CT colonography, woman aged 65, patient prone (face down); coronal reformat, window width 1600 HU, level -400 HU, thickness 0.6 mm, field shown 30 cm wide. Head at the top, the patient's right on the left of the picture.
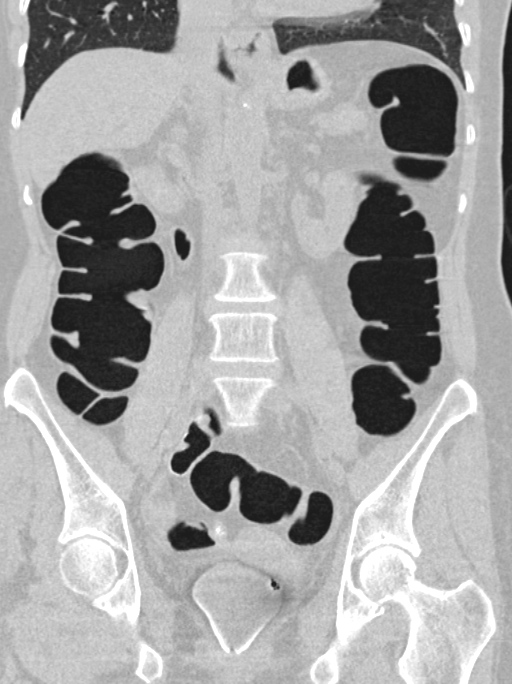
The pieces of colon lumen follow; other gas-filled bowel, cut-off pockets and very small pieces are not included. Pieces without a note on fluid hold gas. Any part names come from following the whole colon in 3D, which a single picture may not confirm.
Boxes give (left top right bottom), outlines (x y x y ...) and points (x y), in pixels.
Colon lumen: 8 pieces.
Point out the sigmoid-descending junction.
On the patient's left, (352 366 414 435), 2.9 cm wide.
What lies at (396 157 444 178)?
Descending colon, 1.1 cm wide.
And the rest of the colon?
Stretch from the hepatic flexure to the upper cecum or lowest ascending colon, on the patient's right, outline (90 154 110 161 128 179 120 197 130 200 109 215 142 205 154 221 151 234 120 238 117 246 131 250 154 243 163 262 155 286 123 295 150 328 142 359 109 359 136 370 132 383 119 389 91 383 58 357 51 343 54 336 75 350 80 346 77 329 53 327 57 300 93 298 84 291 60 293 64 270 85 274 88 269 63 265 57 240 62 236 91 246 94 239 65 232 80 226 77 219 51 226 42 198 67 165), 3.6 cm wide.
Sigmoid colon, near the midline, outline (212 452 238 456 257 474 276 476 290 489 298 489 300 496 293 510 289 514 285 511 272 522 247 518 240 510 241 483 237 474 228 483 226 506 213 510 200 499 191 482 194 468), 2.8 cm wide.
Rectum, near the midline, outline (217 564 252 565 256 588 266 586 269 579 269 585 274 582 278 587 274 589 281 591 279 611 244 649 237 642 222 648 213 628 212 614 204 611 193 596 200 576), 3.2 cm wide, both gas and fluid.
Sigmoid colon, on the patient's left, outline (312 493 322 493 329 498 331 504 330 522 325 533 317 541 299 544 292 540 289 532 294 524 297 522 302 523 306 518), 1.4 cm wide.
Transverse colon, on the patient's left, (345 177 440 381), 3.7 cm wide.
Descending colon running into the left colic (splenic) flexure, on the patient's left, (369 66 456 155), 3.6 cm wide.